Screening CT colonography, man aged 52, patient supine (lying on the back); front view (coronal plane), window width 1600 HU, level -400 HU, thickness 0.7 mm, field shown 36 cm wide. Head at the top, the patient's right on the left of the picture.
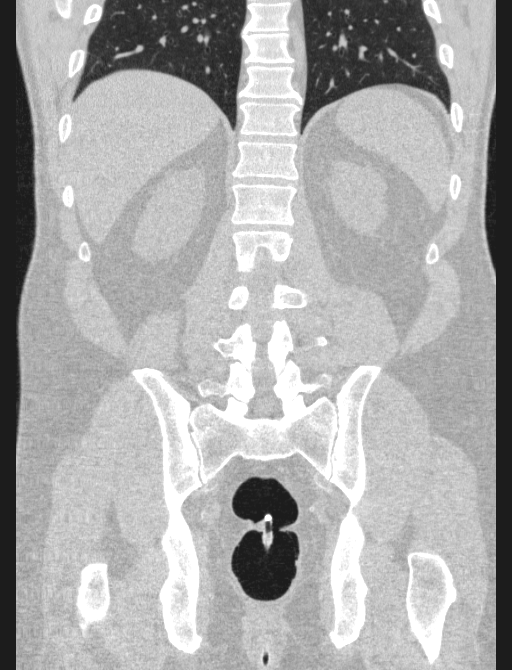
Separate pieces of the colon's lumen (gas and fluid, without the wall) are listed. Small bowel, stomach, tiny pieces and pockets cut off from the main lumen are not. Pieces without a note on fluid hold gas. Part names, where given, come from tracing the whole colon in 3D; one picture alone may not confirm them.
In pixels: boxes by their left, top, right and bottom edges, outlines as x,y pairs in turn, points as (x, y).
Colon lumen: one piece.
1. Rectum, near the midline: (l=232, t=477, r=298, b=599); 3.2 cm wide; gas-filled; some tagged residue lies along the wall.